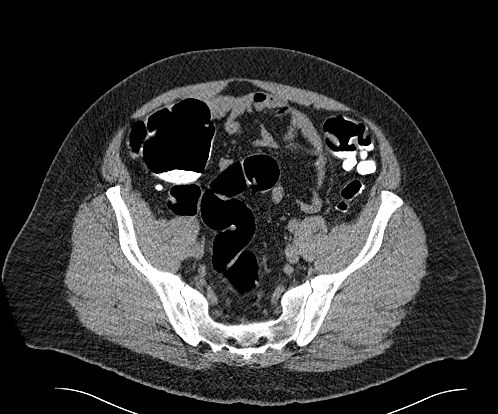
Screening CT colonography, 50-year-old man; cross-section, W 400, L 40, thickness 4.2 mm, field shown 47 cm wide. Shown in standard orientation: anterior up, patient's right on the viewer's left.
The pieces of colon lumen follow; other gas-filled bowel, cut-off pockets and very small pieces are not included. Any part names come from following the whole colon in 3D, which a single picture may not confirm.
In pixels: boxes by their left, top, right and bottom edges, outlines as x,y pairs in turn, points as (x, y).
The fluid lies against the posterior wall of the bowel, so the patient is supine.
Level: about 8 cm below the top of the iliac crests. The open lumen of the colon shows in 8 places.
Loop of colon, on the patient's right, at outline (138,124,141,124,143,127,142,136,133,146,132,134,134,128): 0.9 cm wide, no fluid. Loop of colon, on the patient's right, at (l=145, t=100, r=213, b=183): 5.2 cm wide, 10% of it is fluid, tagged (560 HU), up to 15 mm deep, fluid at (l=153, t=168, r=200, b=183). Loop of colon, near the midline, at outline (208,192,224,204,231,201,241,203,249,211,252,220,250,237,222,266,217,265,215,261,215,240,222,233,235,232,238,226,231,222,218,228,205,222,202,201): 2.5 cm wide, filled with gas. Loop of colon, near the midline, at outline (234,165,238,165,240,167,240,171,244,181,243,187,231,194,222,193,213,188,213,183): 2.1 cm wide, gas only. Loop of colon, near the midline, at (l=233, t=254, r=254, b=283): 1.8 cm wide, gas only. Loop of colon, near the midline, at (l=244, t=156, r=278, b=187): 2.2 cm wide, filled with gas. Loop of colon, on the patient's left, at outline (330,119,341,119,343,121,350,122,356,128,356,133,351,135,346,142,348,146,353,146,354,153,352,157,339,155,335,152,335,149,332,147,335,149,336,152,338,152,339,147,341,145,341,140,337,132,324,127,325,123): 1.5 cm wide, fluid fills about 15%, contrast-tagged, about 760 HU, up to 8 mm deep, fluid at (l=335, t=149, r=354, b=157). Loop of colon, on the patient's left, at outline (357,181,360,186,356,191,350,197,344,196,342,193,343,190,350,184): 0.9 cm wide, gas, with bright residue at its wall.